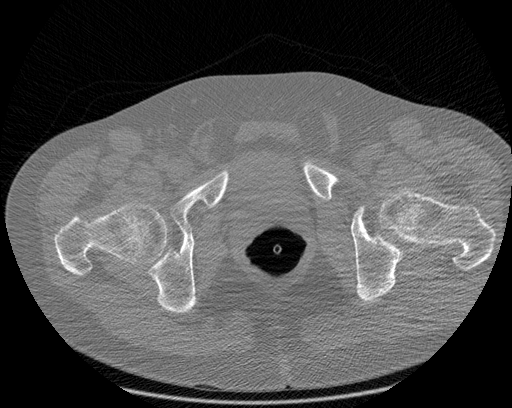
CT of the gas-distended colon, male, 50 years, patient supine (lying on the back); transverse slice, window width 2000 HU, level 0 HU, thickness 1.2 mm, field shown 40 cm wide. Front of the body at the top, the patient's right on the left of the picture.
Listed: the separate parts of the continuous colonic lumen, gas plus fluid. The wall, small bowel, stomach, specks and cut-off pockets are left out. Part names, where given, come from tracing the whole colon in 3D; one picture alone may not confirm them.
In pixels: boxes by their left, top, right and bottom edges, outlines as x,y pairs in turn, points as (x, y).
Height: about 20 cm below the iliac crests. The open lumen of the colon shows in one place.
1. Rectum, near the midline: outline (278,229,288,230,302,240,305,245,291,269,273,274,275,273,273,271,271,273,253,263,251,261,253,257,247,254,247,248,255,238,265,231); 3.3 cm wide; filled with gas.